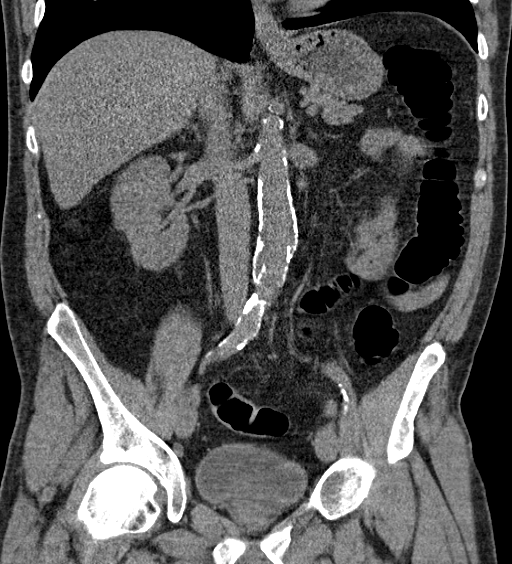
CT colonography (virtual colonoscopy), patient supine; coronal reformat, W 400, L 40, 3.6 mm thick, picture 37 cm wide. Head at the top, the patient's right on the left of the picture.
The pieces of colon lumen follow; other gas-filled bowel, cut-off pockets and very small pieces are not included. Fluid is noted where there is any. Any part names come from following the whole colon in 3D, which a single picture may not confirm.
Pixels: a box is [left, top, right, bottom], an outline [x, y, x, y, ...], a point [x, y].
Colon lumen: 9 pieces.
Sigmoid colon, on the patient's right, at [211, 384, 230, 402]: 1.0 cm wide. Sigmoid colon, near the midline, at [219, 401, 250, 428]: 1.6 cm wide. Sigmoid colon, near the midline, at [253, 409, 286, 434]: 1.5 cm wide. Sigmoid-descending junction, on the patient's left, at [355, 307, 396, 354]: 2.2 cm wide. Descending colon running into the left colic (splenic) flexure, on the patient's left, at [385, 49, 451, 116]: 3.0 cm wide. Descending colon, on the patient's left, at outline [427, 181, 454, 185, 453, 195, 458, 204, 456, 213, 460, 219, 456, 225, 461, 228, 461, 243, 457, 253, 448, 256, 437, 272, 413, 282, 398, 274, 397, 264, 409, 243, 421, 236, 418, 217, 420, 200, 425, 194, 422, 185]: 2.9 cm wide. Descending colon, on the patient's left, at [421, 116, 447, 128]: 0.7 cm wide. Descending colon, on the patient's left, at [425, 160, 453, 177]: 1.3 cm wide. Descending colon, on the patient's left, at [429, 129, 446, 137]: 0.5 cm wide.